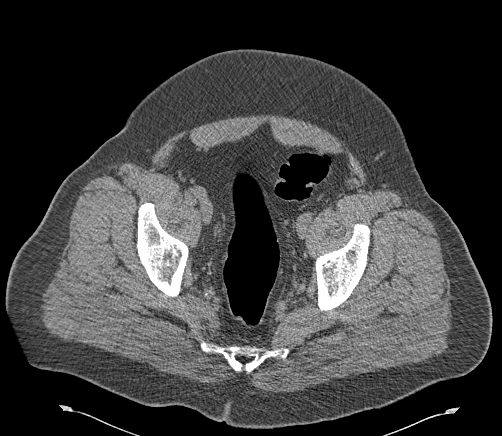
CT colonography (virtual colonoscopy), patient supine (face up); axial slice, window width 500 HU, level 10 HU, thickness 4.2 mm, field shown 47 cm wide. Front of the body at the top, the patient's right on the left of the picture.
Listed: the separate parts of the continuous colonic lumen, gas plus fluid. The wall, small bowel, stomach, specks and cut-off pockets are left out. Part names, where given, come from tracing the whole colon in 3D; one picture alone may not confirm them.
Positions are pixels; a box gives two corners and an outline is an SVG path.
Level: about 12 cm below the top of the iliac crests. Colon lumen: 2 pieces.
Rectum near the sigmoid colon, near the midline, at x1=224 y1=180 x2=278 y2=322: 4.7 cm wide, no fluid. Sigmoid colon, on the patient's left, at outline M294 155L319 157L327 169L317 182L309 180L303 184L305 189H310L307 196L285 198L276 192V188L280 183L285 184L288 181L280 175V172L283 165L291 166L290 158Z: 2.5 cm wide, gas only.